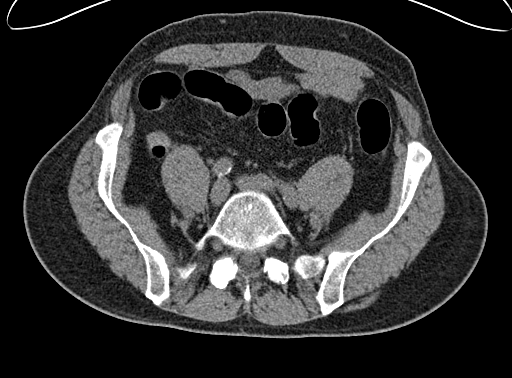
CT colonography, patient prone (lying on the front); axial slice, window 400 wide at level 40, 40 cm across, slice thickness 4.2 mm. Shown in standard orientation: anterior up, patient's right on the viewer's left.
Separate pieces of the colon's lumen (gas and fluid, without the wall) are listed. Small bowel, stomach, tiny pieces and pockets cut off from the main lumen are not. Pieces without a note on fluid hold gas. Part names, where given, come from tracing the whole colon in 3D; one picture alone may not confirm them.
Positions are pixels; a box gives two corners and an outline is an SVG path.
Level: about 4 cm below the iliac crests. Colon lumen: 5 pieces.
1. Sigmoid colon, on the patient's right: outline M160 74L171 75L177 82L176 89L174 93L170 94L161 84L156 91V106L148 107L144 105L140 99L141 86L148 77Z; 1.4 cm wide.
2. Sigmoid colon, near the midline: outline M196 71L220 78L225 87L230 85L241 90L249 100L247 108L242 112H235L229 110L218 98L213 99L191 91L187 83V76Z; 1.8 cm wide.
3. Sigmoid colon, near the midline: x1=260 y1=105 x2=284 y2=134; 1.6 cm wide.
4. Sigmoid colon, on the patient's left: x1=289 y1=96 x2=318 y2=143; 1.8 cm wide.
5. Sigmoid colon, on the patient's left: x1=358 y1=101 x2=388 y2=152; 2.2 cm wide.